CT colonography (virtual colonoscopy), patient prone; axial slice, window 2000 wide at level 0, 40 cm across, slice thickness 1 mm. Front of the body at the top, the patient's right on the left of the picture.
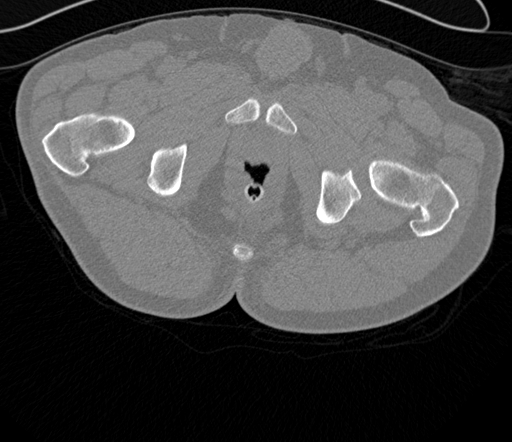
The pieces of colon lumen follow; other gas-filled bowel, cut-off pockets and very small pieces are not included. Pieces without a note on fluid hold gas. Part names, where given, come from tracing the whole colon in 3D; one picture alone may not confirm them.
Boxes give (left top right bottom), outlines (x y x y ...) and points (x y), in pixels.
Height: about 16 cm below the top of the iliac crests. Colon lumen: one piece.
1. Rectum, near the midline: outline (246 164 248 164 252 168 263 165 268 169 263 176 261 183 255 181 250 172 246 170); 1.0 cm wide.